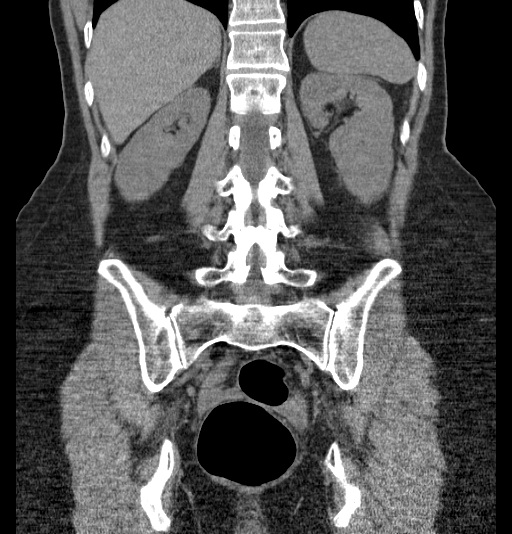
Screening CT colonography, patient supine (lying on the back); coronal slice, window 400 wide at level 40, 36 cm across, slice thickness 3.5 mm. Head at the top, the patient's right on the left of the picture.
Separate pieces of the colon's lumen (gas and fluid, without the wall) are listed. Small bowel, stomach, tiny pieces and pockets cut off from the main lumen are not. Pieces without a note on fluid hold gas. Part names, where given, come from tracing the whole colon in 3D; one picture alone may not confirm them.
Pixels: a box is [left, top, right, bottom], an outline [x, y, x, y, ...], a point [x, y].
The open lumen of the colon shows in 2 places.
1. Rectum, near the midline: [199, 403, 294, 483]; 5.3 cm wide.
2. Rectosigmoid region, near the midline: [240, 361, 286, 403]; 2.5 cm wide.